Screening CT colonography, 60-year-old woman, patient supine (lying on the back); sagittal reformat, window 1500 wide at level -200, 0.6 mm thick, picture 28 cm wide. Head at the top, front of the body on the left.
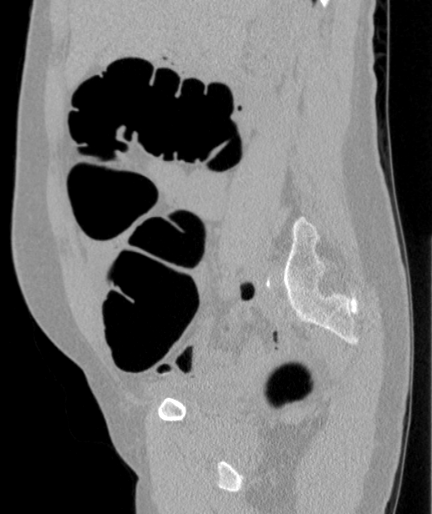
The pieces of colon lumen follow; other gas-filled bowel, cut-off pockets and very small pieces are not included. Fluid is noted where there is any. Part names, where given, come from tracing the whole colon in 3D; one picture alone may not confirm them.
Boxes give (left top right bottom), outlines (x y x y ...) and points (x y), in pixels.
The plane lies 3 cm right of the midline. The open lumen of the colon shows in 5 places.
Transverse colon at (68 163 156 239): 4.1 cm wide. Transverse colon running into the right colic (hepatic) flexure at (69 59 240 170): 3.9 cm wide. Cecum at (103 251 198 371): 4.0 cm wide. Cecum near the ascending colon at (129 211 203 266): 2.2 cm wide. Rectum at (268 366 309 403): 2.1 cm wide.